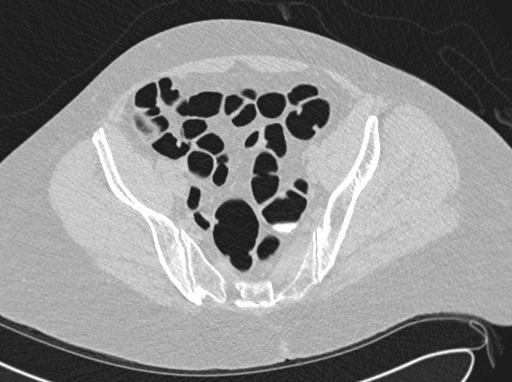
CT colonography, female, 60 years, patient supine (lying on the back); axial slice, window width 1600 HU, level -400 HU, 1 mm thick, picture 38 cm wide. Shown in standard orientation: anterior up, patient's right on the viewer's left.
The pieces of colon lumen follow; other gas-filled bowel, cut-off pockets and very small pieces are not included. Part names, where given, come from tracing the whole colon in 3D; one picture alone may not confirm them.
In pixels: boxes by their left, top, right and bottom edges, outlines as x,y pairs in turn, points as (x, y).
Level: about 9 cm below the iliac crests. 6 separate pieces of colon lumen.
Sigmoid colon, near the midline, at (l=213, t=200, r=258, b=269): 3.0 cm wide, filled with gas. Sigmoid colon, near the midline, at (l=252, t=153, r=278, b=202): 1.8 cm wide, gas-filled, no fluid. Upper rectum or lowest sigmoid colon, near the midline, at (l=257, t=238, r=278, b=258): 1.1 cm wide, no fluid. Sigmoid colon, near the midline, at outline (288,191,292,191,305,199,305,206,298,218,295,220,269,222,263,215,263,210,276,199,287,199,289,197,287,194): 1.6 cm wide, gas, with bright residue at its wall. Sigmoid colon, on the patient's left, at outline (317,99,326,102,328,105,328,115,324,124,320,127,317,123,314,123,311,126,314,133,308,138,295,136,287,126,287,117,294,111,298,116,300,115,304,104): 1.7 cm wide, gas only. Sigmoid colon, on the patient's left, at (l=295, t=180, r=306, b=192): 0.7 cm wide, filled with gas.